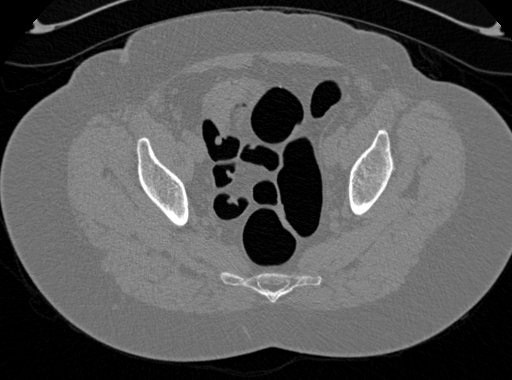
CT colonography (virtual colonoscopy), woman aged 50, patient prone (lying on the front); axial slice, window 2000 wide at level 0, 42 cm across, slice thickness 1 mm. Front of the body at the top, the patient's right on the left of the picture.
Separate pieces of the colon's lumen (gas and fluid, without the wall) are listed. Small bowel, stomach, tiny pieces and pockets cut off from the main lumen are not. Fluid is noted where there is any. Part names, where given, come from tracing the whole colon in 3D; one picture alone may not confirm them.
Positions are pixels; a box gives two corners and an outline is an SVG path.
Height: about 10 cm below the iliac crests. 4 separate pieces of colon lumen.
1. Rectosigmoid region, near the midline: x1=243 y1=209 x2=295 y2=264; 3.6 cm wide.
2. Sigmoid colon, near the midline: x1=251 y1=88 x2=302 y2=142; 3.5 cm wide.
3. Sigmoid colon near the rectum, on the patient's left: x1=277 y1=138 x2=321 y2=236; 3.4 cm wide.
4. Sigmoid colon, on the patient's left: x1=311 y1=81 x2=340 y2=117; 1.9 cm wide.